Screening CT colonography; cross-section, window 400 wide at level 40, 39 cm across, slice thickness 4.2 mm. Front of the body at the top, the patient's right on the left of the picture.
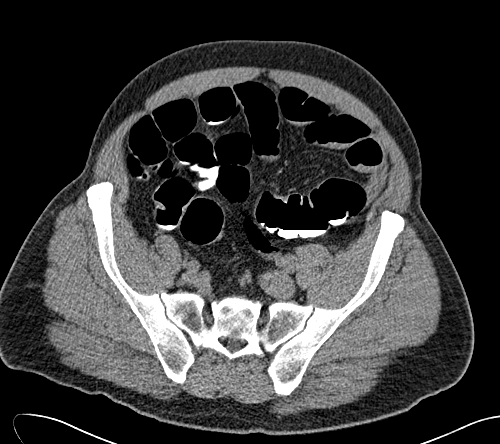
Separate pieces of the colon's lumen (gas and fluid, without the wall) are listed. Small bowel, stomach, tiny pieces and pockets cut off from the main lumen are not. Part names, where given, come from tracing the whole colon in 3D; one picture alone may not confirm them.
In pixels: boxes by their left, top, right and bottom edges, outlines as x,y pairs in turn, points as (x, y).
The fluid lies against the posterior wall of the bowel, so the patient is supine (face up).
Height: about 6 cm below the iliac crests. The open lumen of the colon shows in 2 places.
1. Sigmoid colon, on the patient's right: (l=182, t=199, r=222, b=242); 2.7 cm wide; gas-filled, no fluid.
2. Sigmoid colon, on the patient's left: outline (329,180,353,183,363,192,364,200,360,208,354,214,349,208,345,209,342,222,331,223,327,219,323,232,292,237,281,236,261,224,257,210,264,194,283,204,289,203,290,196,298,195,298,205,302,207,305,198,308,207,313,210,312,192,318,191); 2.6 cm wide; 15% of it is fluid, tagged (1040 HU), fluid at (l=329, t=216, r=344, b=223) and (l=261, t=222, r=324, b=237).